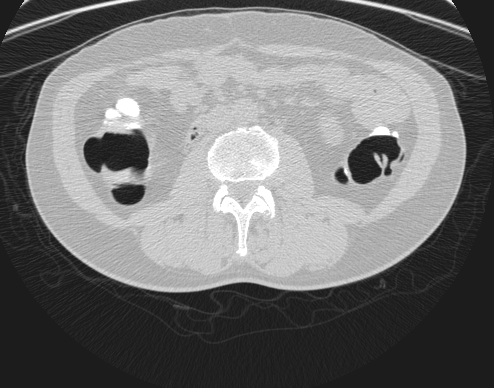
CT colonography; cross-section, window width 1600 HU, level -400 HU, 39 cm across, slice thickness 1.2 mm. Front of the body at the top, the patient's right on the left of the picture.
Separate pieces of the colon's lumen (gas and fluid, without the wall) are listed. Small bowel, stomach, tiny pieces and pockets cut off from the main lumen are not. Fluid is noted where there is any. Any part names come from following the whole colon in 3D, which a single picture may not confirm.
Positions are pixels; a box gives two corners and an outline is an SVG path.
Position: prone, as the fluid layers on the anterior side.
Height: about 4 cm above the top of the iliac crests. 5 separate pieces of colon lumen.
1. Colon, on the patient's right: x1=84 y1=133 x2=148 y2=171; 2.6 cm wide.
2. Colon, on the patient's right: x1=112 y1=185 x2=143 y2=203; 1.4 cm wide.
3. Colon, on the patient's right: x1=117 y1=119 x2=128 y2=131; 0.7 cm wide; fluid-filled, almost no gas, tagged bright, near 200 HU.
4. Colon, on the patient's left: x1=336 y1=169 x2=346 y2=182; 0.6 cm wide.
5. Colon, on the patient's left: outline M380 126L391 132H396L397 135L394 139L399 148L397 156L388 163L387 154L382 152L380 157L377 152L373 151L372 156L380 168V173L369 181L361 183L353 178L348 159L352 151L362 141L369 140L370 134Z; 2.1 cm wide; fluid fills about 10%, tagged bright, near 1020 HU, up to 9 mm deep, fluid at x1=370 y1=126 x2=397 y2=137.
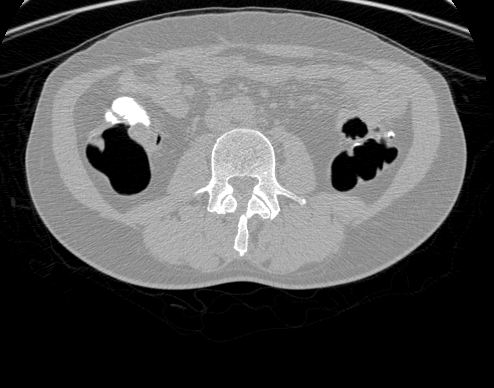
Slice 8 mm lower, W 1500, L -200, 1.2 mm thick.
The open lumen of the colon shows in 2 places.
1. Colon, on the patient's right: outline M120 124L126 130L128 138L139 145L146 155L149 180L145 187L137 192L117 191L110 178L96 168L87 156L88 145L102 153L105 149L102 134Z; 3.4 cm wide.
2. Colon, on the patient's left: outline M369 139L374 140L377 144H383L387 149H396L394 158L390 162L384 159L381 168L377 166L371 178L364 179L357 174L356 181L351 188L337 189L332 184L334 160L343 152L348 157L354 156V148L363 146Z; 2.0 cm wide.
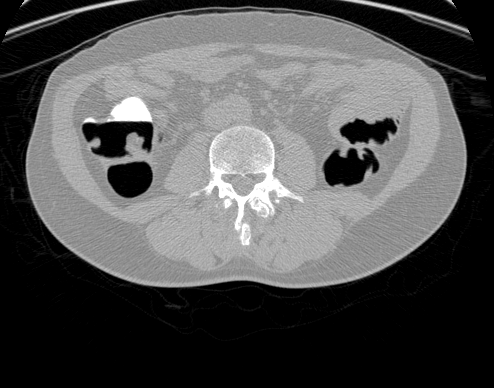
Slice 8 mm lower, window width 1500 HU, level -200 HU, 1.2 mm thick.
Colon lumen: 3 pieces.
1. Colon, on the patient's right: outline M127 97H138L149 112L152 127L149 149L143 147L145 137L131 131L125 136L124 154L106 156L94 152L93 149L100 147L101 139L97 135L89 140L86 138L83 131L85 119L108 118L113 108Z; 2.6 cm wide; fluid fills about 40%, contrast-tagged, about 840 HU, fluid at x1=84 y1=97 x2=151 y2=124.
2. Colon, on the patient's right: x1=108 y1=162 x2=151 y2=196; 2.5 cm wide.
3. Colon, on the patient's left: outline M351 149L355 150L356 156L362 161L365 159L364 155L370 154L365 149L371 151L373 158L377 162V169L373 171V164L371 162L364 170L360 181L346 185L343 182L330 184L326 180L325 162L335 151H338L336 152L340 157L347 158L348 152Z; 2.0 cm wide.